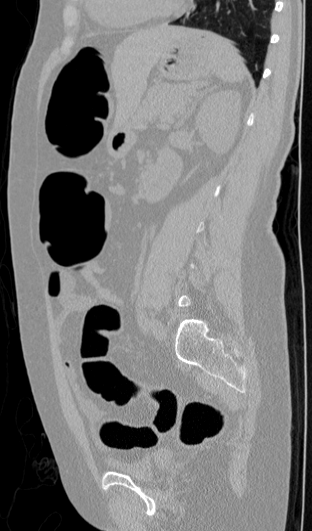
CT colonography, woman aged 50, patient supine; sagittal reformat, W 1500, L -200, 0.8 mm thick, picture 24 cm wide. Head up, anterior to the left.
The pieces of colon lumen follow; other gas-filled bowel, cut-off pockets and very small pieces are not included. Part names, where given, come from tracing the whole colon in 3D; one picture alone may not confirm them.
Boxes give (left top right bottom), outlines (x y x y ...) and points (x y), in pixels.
The plane lies 3 cm left of the midline. The open lumen of the colon shows in 7 places.
Transverse colon at (39 172 105 265): 4.8 cm wide, no fluid. Transverse colon at (46 47 108 157): 3.8 cm wide, gas only. Sigmoid colon at (81 305 119 357): 1.8 cm wide, filled with gas. Sigmoid colon at outline (98 361 111 363 123 377 135 386 136 390 126 402 118 404 114 399 107 400 100 392 95 392 89 387 82 365 86 362): 2.5 cm wide, gas only. Sigmoid colon at (100 422 156 448): 1.8 cm wide, filled with gas. Sigmoid colon at (153 390 176 431): 1.4 cm wide, no fluid. Rectum at (180 402 222 443): 2.6 cm wide, gas-filled, no fluid.